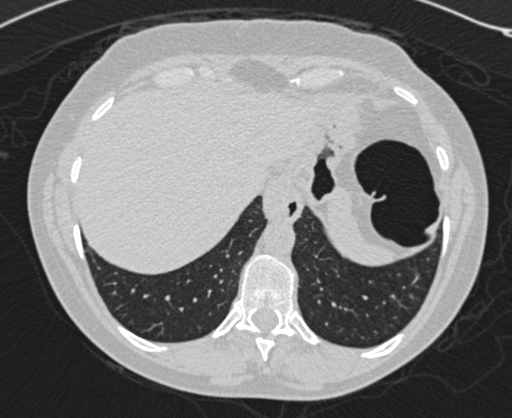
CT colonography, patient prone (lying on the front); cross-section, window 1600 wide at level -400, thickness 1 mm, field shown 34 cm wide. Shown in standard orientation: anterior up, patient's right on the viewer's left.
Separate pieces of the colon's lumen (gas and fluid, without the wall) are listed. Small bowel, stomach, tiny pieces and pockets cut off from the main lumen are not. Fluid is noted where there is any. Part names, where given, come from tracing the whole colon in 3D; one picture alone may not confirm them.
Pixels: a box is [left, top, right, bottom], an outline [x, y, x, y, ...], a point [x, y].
The slice lies about 19 cm above the top of the iliac crests. Colon lumen: one piece.
1. Colonic loop, on the patient's left: [355, 141, 438, 246]; 3.5 cm wide.